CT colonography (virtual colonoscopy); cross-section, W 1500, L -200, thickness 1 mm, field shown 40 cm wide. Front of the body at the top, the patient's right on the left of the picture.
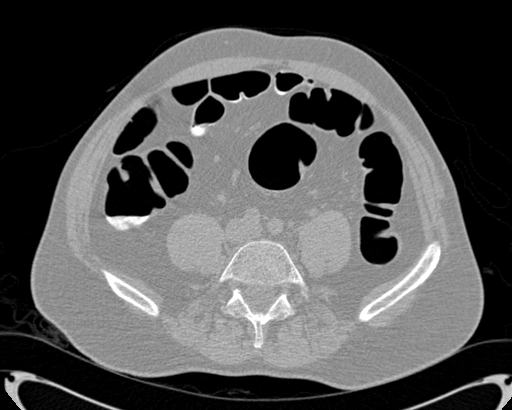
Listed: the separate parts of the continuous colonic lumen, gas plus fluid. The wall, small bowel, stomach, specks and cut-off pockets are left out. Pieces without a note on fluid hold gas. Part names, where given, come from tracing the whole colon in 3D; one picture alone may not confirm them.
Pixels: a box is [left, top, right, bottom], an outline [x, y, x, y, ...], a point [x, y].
The fluid lies against the back wall of the bowel, so the patient is supine.
Level: about 1 cm below the top of the iliac crests. 8 separate pieces of colon lumen.
| Part | Side | Place | Width | Content |
| --- | --- | --- | --- | --- |
| ascending colon | on the patient's right | outline [127, 156, 140, 158, 149, 172, 148, 183, 152, 191, 164, 200, 164, 205, 153, 206, 147, 218, 139, 224, 130, 224, 120, 229, 114, 227, 107, 218, 106, 200, 110, 188, 107, 178, 114, 168, 123, 182, 130, 178, 129, 171, 122, 167, 122, 159] | 3.4 cm | about 15% fluid, contrast-tagged, about 490 HU, up to 12 mm deep, fluid at [107, 215, 147, 229] |
| ascending colon near the cecum | on the patient's right | outline [156, 150, 161, 151, 168, 157, 187, 177, 187, 184, 183, 191, 172, 196, 168, 196, 164, 191, 148, 159, 148, 155] | 2.1 cm | gas |
| cecum-ascending junction | on the patient's right | outline [170, 142, 181, 143, 188, 149, 192, 160, 191, 165, 189, 167, 186, 166, 167, 147, 167, 144] | 1.1 cm | gas |
| sigmoid colon | near the midline | [249, 123, 315, 189] | 3.9 cm | gas |
| sigmoid colon | on the patient's left | outline [315, 88, 322, 89, 327, 102, 332, 96, 332, 89, 351, 96, 362, 107, 367, 106, 372, 122, 361, 128, 363, 114, 360, 112, 353, 123, 353, 130, 347, 135, 340, 135, 335, 128, 327, 129, 314, 121, 311, 123, 292, 119, 289, 113, 292, 96, 303, 93, 309, 99] | 2.6 cm | gas |
| sigmoid colon near the descending colon | on the patient's left | [359, 132, 402, 203] | 2.8 cm | gas |
| sigmoid-descending junction | on the patient's left | [361, 217, 396, 263] | 2.0 cm | gas |
| sigmoid-descending junction | on the patient's left | [365, 204, 391, 215] | 0.6 cm | gas |
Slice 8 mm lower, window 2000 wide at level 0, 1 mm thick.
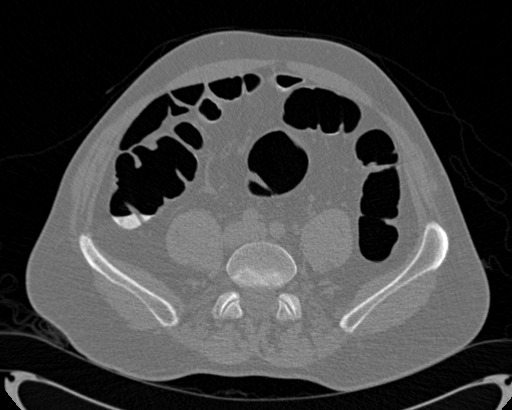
Colon lumen: 7 pieces.
| Part | Side | Place | Width | Content |
| --- | --- | --- | --- | --- |
| ascending colon near the cecum | on the patient's right | outline [163, 137, 174, 139, 193, 156, 196, 162, 193, 177, 189, 180, 176, 167, 174, 171, 183, 183, 182, 191, 172, 197, 163, 195, 153, 216, 137, 227, 121, 227, 113, 219, 110, 205, 119, 188, 116, 161, 127, 153, 138, 169, 142, 162, 133, 149, 142, 146, 154, 151, 158, 148, 157, 141] | 3.5 cm | 10% of it is fluid, contrast-tagged, about 550 HU, up to 14 mm deep, fluid at [113, 212, 153, 229] |
| cecum near the ascending colon | on the patient's right | outline [183, 122, 190, 124, 199, 133, 201, 138, 201, 145, 198, 148, 195, 148, 191, 144, 186, 142, 175, 131, 175, 127] | 1.3 cm | gas |
| sigmoid colon | near the midline | [248, 131, 307, 193] | 3.6 cm | gas |
| sigmoid colon | near the midline | [249, 182, 270, 195] | 0.7 cm | gas |
| sigmoid colon | on the patient's left | [283, 88, 359, 132] | 3.0 cm | gas |
| sigmoid colon | on the patient's left | [356, 130, 396, 164] | 2.4 cm | gas |
| sigmoid-descending junction | on the patient's left | [359, 167, 399, 260] | 2.8 cm | gas |
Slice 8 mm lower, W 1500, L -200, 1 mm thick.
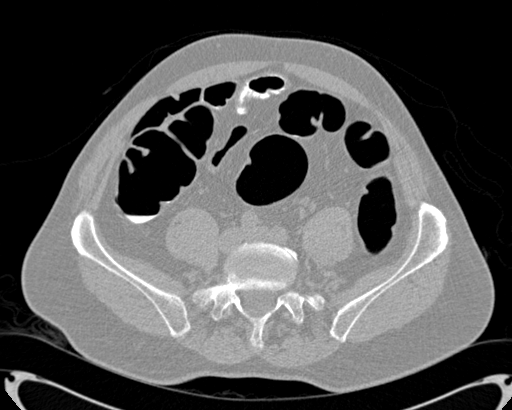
The open lumen of the colon shows in 6 places.
| Part | Side | Place | Width | Content |
| --- | --- | --- | --- | --- |
| ascending colon near the cecum | on the patient's right | outline [151, 130, 162, 132, 178, 144, 193, 161, 195, 172, 190, 182, 180, 185, 171, 199, 158, 201, 156, 216, 132, 222, 118, 203, 119, 170, 123, 161, 129, 174, 135, 170, 126, 154, 129, 149, 139, 151, 142, 157, 149, 154, 148, 147, 133, 141] | 3.7 cm | fluid fills about 5%, tagged bright, near 690 HU, up to 8 mm deep, fluid at [126, 213, 154, 222] |
| cecum near the ascending colon | on the patient's right | outline [197, 106, 206, 108, 212, 117, 211, 133, 204, 142, 205, 149, 199, 158, 169, 128, 174, 121, 187, 122, 185, 113] | 2.1 cm | gas |
| sigmoid colon | near the midline | [236, 135, 307, 204] | 4.3 cm | gas |
| sigmoid colon | on the patient's left | [279, 90, 344, 135] | 2.4 cm | gas |
| sigmoid colon | on the patient's left | [345, 122, 388, 167] | 2.1 cm | gas |
| sigmoid-descending junction | on the patient's left | [358, 178, 395, 252] | 2.8 cm | gas |